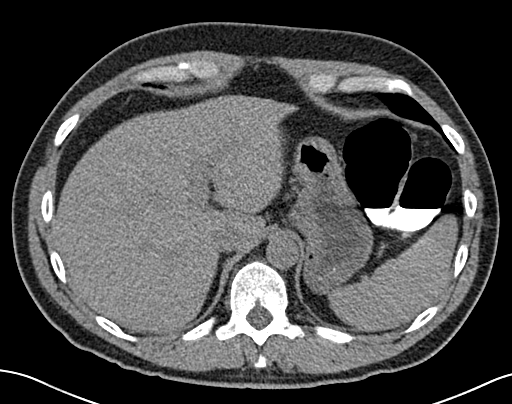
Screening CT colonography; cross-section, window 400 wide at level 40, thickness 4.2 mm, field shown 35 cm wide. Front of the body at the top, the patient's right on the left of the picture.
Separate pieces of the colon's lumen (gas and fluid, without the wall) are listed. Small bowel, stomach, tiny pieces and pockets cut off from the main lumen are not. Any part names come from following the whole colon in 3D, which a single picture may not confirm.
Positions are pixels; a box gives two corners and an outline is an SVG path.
The fluid lies against the back wall of the bowel, so the patient is supine (face up).
Level: about 18 cm above the iliac crests. 2 separate pieces of colon lumen.
1. Left colic (splenic) flexure running into the transverse colon, on the patient's left: x1=344 y1=122 x2=409 y2=225; 4.1 cm wide; 10% of it is fluid, tagged bright, near 1090 HU, up to 14 mm deep, fluid at x1=366 y1=206 x2=389 y2=225.
2. Descending colon running into the left colic (splenic) flexure, on the patient's left: x1=399 y1=159 x2=450 y2=229; 2.8 cm wide; 30% of it is fluid, contrast-tagged, about 1160 HU, up to 17 mm deep, fluid at x1=399 y1=206 x2=439 y2=229.